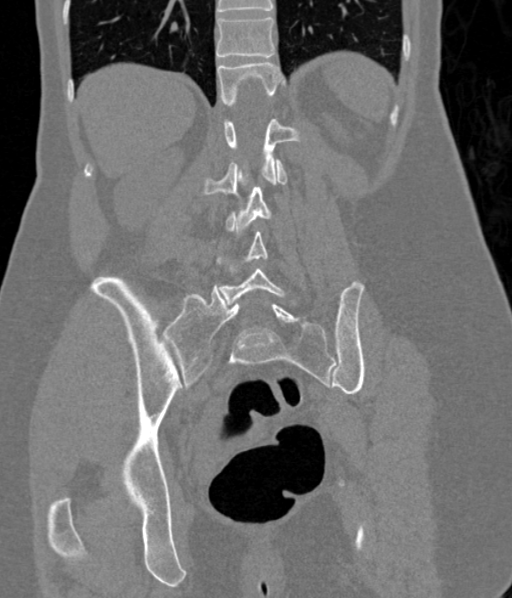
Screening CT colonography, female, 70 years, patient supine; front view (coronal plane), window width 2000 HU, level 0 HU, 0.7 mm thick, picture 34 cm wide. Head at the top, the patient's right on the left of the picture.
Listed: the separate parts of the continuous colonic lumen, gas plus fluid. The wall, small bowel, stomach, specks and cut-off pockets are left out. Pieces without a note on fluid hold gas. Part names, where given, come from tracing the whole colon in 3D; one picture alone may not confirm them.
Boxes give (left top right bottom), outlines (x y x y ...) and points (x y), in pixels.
3 separate pieces of colon lumen.
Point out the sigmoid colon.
Near the midline, outline (257 380 267 384 277 402 278 410 270 415 264 415 252 407 248 411 248 426 238 432 230 433 226 424 228 422 226 418 231 415 229 410 230 396 238 385 256 382), 1.8 cm wide; near the midline, outline (287 378 292 380 298 391 298 401 294 405 290 404 286 400 281 385 279 383 281 380), 1.0 cm wide.
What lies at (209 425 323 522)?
Rectum, 4.2 cm wide.